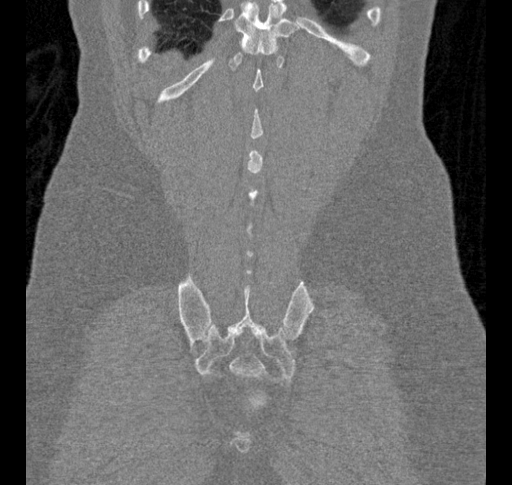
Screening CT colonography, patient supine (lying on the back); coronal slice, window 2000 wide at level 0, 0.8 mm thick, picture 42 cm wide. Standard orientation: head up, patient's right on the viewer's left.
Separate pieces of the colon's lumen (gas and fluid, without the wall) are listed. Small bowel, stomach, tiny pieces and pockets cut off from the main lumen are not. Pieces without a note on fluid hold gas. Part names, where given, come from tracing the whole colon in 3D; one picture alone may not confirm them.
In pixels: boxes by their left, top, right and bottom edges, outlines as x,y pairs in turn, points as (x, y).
The open lumen of the colon shows in one place.
1. Rectum, near the midline: (l=247, t=389, r=266, b=409); 1.2 cm wide; fluid-filled, almost no gas, contrast-tagged, about 220 HU.